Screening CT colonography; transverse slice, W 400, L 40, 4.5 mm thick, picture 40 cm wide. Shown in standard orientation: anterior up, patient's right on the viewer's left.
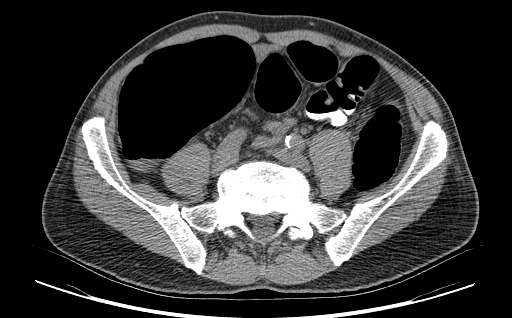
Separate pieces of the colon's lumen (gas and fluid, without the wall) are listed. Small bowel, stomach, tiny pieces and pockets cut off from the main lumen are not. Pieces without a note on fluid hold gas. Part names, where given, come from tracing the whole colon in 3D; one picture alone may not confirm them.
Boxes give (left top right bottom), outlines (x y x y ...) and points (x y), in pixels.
The fluid lies against the back wall of the bowel, so the patient is supine.
Level: about 4 cm below the top of the iliac crests. The open lumen of the colon shows in 6 places.
1. Stretch from the ascending colon to the cecum, on the patient's right: outline (225 37 244 43 253 56 241 97 165 157 130 152 134 160 146 160 145 171 133 167 119 116 129 75 144 69 155 52); 6.7 cm wide; a little fluid, not tagged, about 80 HU, up to 11 mm deep, fluid at (130 158 146 171).
2. Sigmoid colon, near the midline: (256 55 299 110); 3.2 cm wide.
3. Sigmoid colon, on the patient's left: (288 42 336 80); 2.5 cm wide.
4. Sigmoid colon, on the patient's left: outline (322 92 324 93 320 97 322 104 328 108 329 111 332 111 333 107 335 110 338 110 337 125 334 125 328 117 312 118 306 113 311 98 314 95); 1.4 cm wide; fluid fills about 50%, tagged (530 HU), fluid at (306 108 338 125).
5. Sigmoid colon, on the patient's left: outline (365 57 372 59 376 63 376 72 367 86 361 84 355 84 353 86 356 91 362 94 356 91 344 92 345 98 354 103 354 105 352 112 342 124 342 105 336 100 328 86 334 83 338 89 343 91 345 86 341 74 345 72 353 59); 2.1 cm wide; fluid fills about 10%, contrast-tagged, about 460 HU, up to 15 mm deep, fluid at (341 106 353 124).
6. Junction of the sigmoid and descending colon, on the patient's left: (353 107 399 188); 3.1 cm wide.